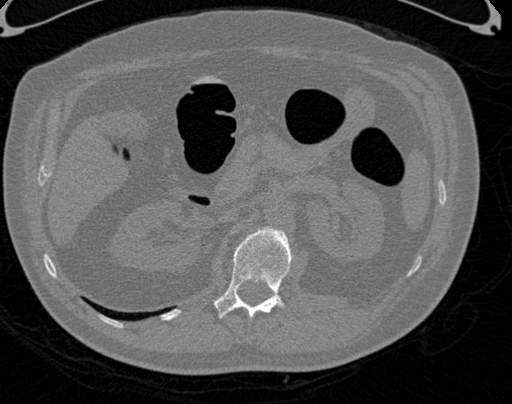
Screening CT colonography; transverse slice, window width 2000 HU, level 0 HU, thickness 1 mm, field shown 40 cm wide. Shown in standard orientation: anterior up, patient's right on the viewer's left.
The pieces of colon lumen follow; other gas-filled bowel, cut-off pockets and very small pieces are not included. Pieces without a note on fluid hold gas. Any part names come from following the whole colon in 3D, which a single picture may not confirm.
Pixels: a box is [left, top, right, bottom], an outline [x, y, x, y, ...], a point [x, y].
Position: prone (lying on the front), as the fluid layers on the anterior side.
The slice lies about 9 cm above the iliac crests. Colon lumen: 3 pieces.
| Part | Side | Place | Width | Content |
| --- | --- | --- | --- | --- |
| transverse colon | on the patient's right | [177, 76, 235, 173] | 3.6 cm | 5% of it is fluid, tagged (250 HU), up to 9 mm deep, fluid at [193, 76, 223, 86] |
| transverse colon | on the patient's left | [286, 90, 344, 143] | 4.0 cm | gas |
| descending colon | on the patient's left | [352, 128, 403, 185] | 3.3 cm | gas |
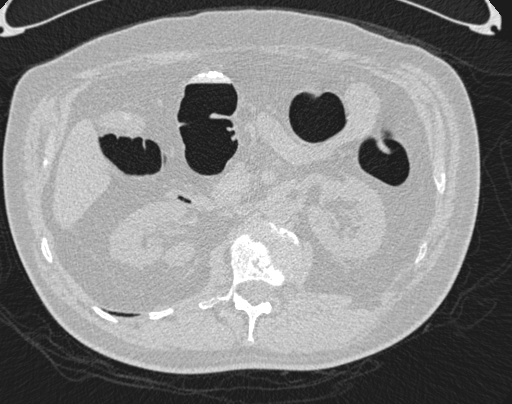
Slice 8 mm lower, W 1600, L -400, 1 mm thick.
The open lumen of the colon shows in 4 places.
| Part | Side | Place | Width | Content |
| --- | --- | --- | --- | --- |
| transverse colon running into the right colic (hepatic) flexure | on the patient's right | [99, 134, 160, 174] | 2.5 cm | gas |
| transverse colon | on the patient's right | [178, 71, 237, 174] | 3.6 cm | about 10% fluid, tagged bright, near 300 HU, up to 11 mm deep, fluid at [189, 71, 231, 84] |
| transverse colon | on the patient's left | [289, 93, 345, 141] | 3.3 cm | gas |
| descending colon | on the patient's left | [359, 139, 408, 185] | 2.3 cm | gas |
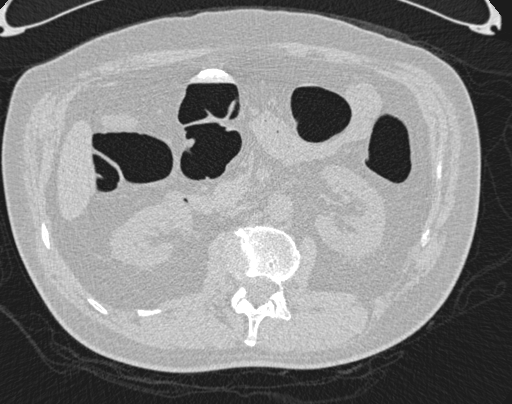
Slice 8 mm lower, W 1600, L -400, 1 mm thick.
The open lumen of the colon shows in 6 places.
| Part | Side | Place | Width | Content |
| --- | --- | --- | --- | --- |
| transverse colon running into the right colic (hepatic) flexure | on the patient's right | [93, 133, 172, 182] | 3.6 cm | gas |
| right colic (hepatic) flexure | on the patient's right | outline [93, 155, 96, 155, 104, 160, 116, 171, 118, 180, 114, 188, 110, 190, 101, 190, 98, 188, 97, 179, 101, 180, 103, 176, 96, 171] | 1.2 cm | gas |
| transverse colon | on the patient's right | [178, 68, 237, 123] | 3.2 cm | about 25% fluid, tagged (570 HU), up to 13 mm deep, fluid at [190, 68, 233, 84] |
| transverse colon | on the patient's right | [181, 123, 241, 179] | 3.1 cm | gas |
| transverse colon | on the patient's left | [291, 87, 350, 141] | 3.7 cm | gas |
| descending colon | on the patient's left | [366, 115, 410, 182] | 3.1 cm | gas |